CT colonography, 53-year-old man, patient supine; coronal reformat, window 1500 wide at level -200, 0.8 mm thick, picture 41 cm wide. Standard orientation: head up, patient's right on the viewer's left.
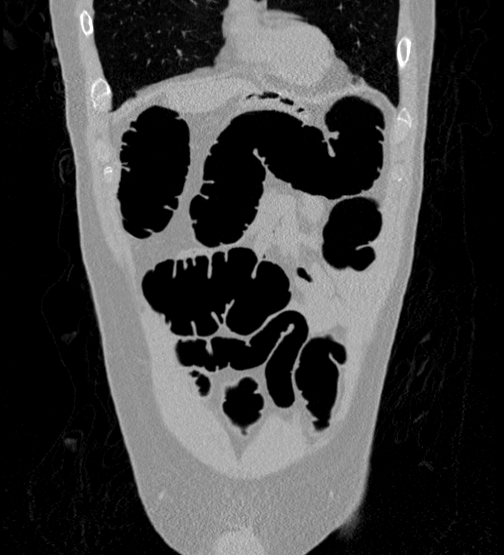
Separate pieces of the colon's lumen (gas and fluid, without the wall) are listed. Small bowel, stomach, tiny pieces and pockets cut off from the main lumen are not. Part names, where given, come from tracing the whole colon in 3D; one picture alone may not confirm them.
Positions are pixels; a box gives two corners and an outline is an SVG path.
Colon lumen: 6 pieces.
1. Loop of colon, on the patient's right: x1=118 y1=106 x2=189 y2=237; 5.0 cm wide; filled with gas.
2. Loop of colon, across the midline: x1=142 y1=248 x2=290 y2=336; 4.0 cm wide; gas-filled, no fluid.
3. Loop of colon, across the midline: outline M350 97L382 116L383 128L374 126L382 136L377 140L381 166L368 188L335 198L295 188L276 177L254 147L251 152L264 169L254 217L233 242L208 246L196 237L191 201L197 195L209 198L201 188L215 181L204 179L205 162L233 119L255 111L286 113L302 128L318 129L334 157L330 139L340 133L329 130L326 114Z; 4.5 cm wide; no fluid.
4. Loop of colon, near the midline: x1=223 y1=378 x2=262 y2=425; 2.6 cm wide; no fluid.
5. Loop of colon, on the patient's left: outline M326 337L342 346L344 359L341 363L330 351L327 354L337 371L335 395L327 424L318 427L314 422L319 418L308 409L309 401L298 387L295 375L304 347L311 339Z; 3.2 cm wide; no fluid.
6. Loop of colon, on the patient's left: x1=323 y1=197 x2=380 y2=269; 3.8 cm wide; no fluid.